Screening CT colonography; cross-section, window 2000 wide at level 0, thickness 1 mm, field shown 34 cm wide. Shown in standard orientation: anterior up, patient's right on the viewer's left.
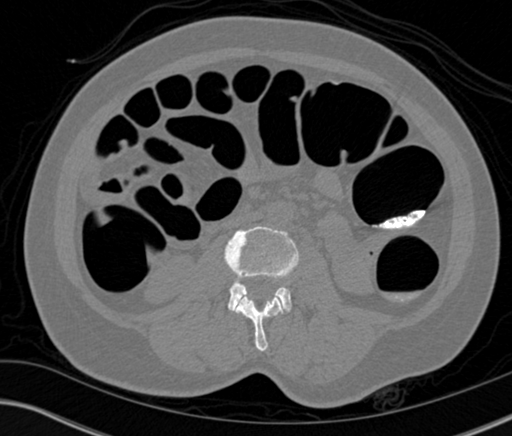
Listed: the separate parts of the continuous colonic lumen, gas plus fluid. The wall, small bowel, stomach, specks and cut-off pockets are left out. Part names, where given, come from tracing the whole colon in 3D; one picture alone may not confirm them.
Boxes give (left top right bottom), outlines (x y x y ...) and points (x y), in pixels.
Position: supine (face up), as the fluid layers on the back side.
Height: about 7 cm above the iliac crests. The open lumen of the colon shows in 5 places.
1. Ascending colon, on the patient's right: (83 205 165 291); 4.0 cm wide; no fluid.
2. Transverse colon, on the patient's left: (301 83 390 165); 4.3 cm wide; no fluid.
3. Transverse colon, on the patient's left: (353 146 443 228); 4.8 cm wide; 10% of it is fluid, tagged bright, near 1040 HU, up to 13 mm deep, fluid at (373 209 425 228).
4. Descending colon, on the patient's left: (377 236 438 301); 3.7 cm wide; fluid fills about 10%, about 140 HU, up to 9 mm deep, fluid at (379 289 420 301).
5. Transverse colon, on the patient's left: outline (398 116 401 117 406 124 406 133 398 141 384 146 383 143 390 129 391 124 393 120); 1.1 cm wide; no fluid.